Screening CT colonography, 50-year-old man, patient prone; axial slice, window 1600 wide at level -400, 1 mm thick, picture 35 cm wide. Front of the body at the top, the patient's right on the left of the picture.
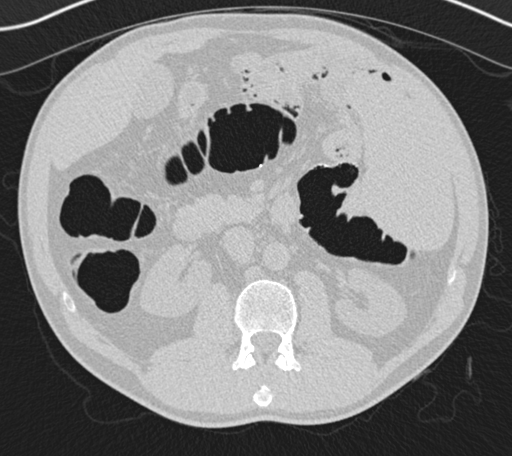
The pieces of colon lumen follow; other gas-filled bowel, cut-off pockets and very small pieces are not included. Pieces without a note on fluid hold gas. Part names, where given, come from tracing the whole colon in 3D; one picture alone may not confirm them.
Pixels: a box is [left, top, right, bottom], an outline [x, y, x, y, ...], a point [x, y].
Level: about 8 cm above the iliac crests. Colon lumen: 8 pieces.
1. Transverse colon near the right colic (hepatic) flexure, on the patient's right: [60, 175, 139, 240]; 3.2 cm wide.
2. Ascending colon near the right colic (hepatic) flexure, on the patient's right: [78, 250, 138, 312]; 3.4 cm wide.
3. Transverse colon running into the right colic (hepatic) flexure, on the patient's right: outline [145, 205, 148, 207, 154, 216, 154, 224, 152, 229, 148, 233, 137, 236, 135, 233, 139, 223, 140, 216]; 1.1 cm wide.
4. Transverse colon, on the patient's right: [166, 158, 186, 183]; 1.2 cm wide.
5. Transverse colon, on the patient's right: outline [190, 143, 192, 143, 195, 146, 203, 163, 200, 170, 195, 173, 191, 172, 188, 168, 182, 153, 184, 146, 188, 146]; 1.1 cm wide.
6. Transverse colon, on the patient's right: [198, 131, 205, 153]; 0.5 cm wide.
7. Transverse colon, near the midline: [208, 104, 295, 172]; 3.9 cm wide.
8. Descending colon, on the patient's left: outline [342, 164, 354, 166, 357, 174, 347, 186, 335, 182, 330, 186, 334, 197, 345, 194, 334, 215, 343, 214, 347, 222, 355, 217, 371, 219, 381, 231, 382, 242, 388, 236, 405, 247, 400, 262, 334, 254, 310, 234, 309, 225, 302, 224, 299, 181, 318, 166, 332, 169]; 2.6 cm wide.